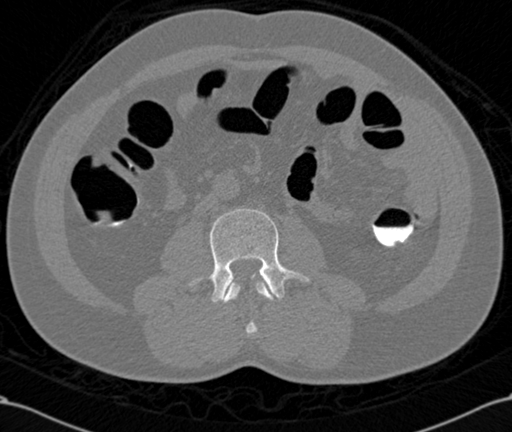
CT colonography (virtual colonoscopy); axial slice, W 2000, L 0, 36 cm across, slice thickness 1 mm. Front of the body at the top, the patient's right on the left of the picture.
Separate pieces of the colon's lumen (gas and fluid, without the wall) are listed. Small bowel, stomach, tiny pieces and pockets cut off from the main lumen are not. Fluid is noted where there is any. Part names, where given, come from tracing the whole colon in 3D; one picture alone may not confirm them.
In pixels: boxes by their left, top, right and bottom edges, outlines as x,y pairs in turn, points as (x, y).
Position: supine (face up), as the fluid layers on the posterior side.
The slice lies about 5 cm above the iliac crests. Colon lumen: 4 pieces.
| Part | Side | Place | Width | Content |
| --- | --- | --- | --- | --- |
| ascending colon near the cecum | on the patient's right | outline (84,157,90,157,91,168,105,166,133,190,135,205,130,215,119,226,110,225,114,221,114,213,106,208,96,209,94,211,96,222,99,224,96,224,95,220,92,220,86,215,71,182,76,165) | 2.9 cm | a little fluid, tagged bright, near 430 HU, up to 6 mm deep, fluid at (l=110, t=219, r=124, b=226) |
| cecum near the ascending colon | on the patient's right | outline (123,139,128,139,146,150,152,158,151,165,147,168,143,168,126,154,119,146,120,142) | 1.1 cm | gas |
| cecum | on the patient's right | (l=128, t=101, r=172, b=147) | 2.6 cm | gas |
| descending colon | on the patient's left | (l=373, t=209, r=411, b=246) | 2.3 cm | 60% of it is fluid, contrast-tagged, about 1240 HU, up to 17 mm deep, fluid at (l=373, t=222, r=411, b=246) |